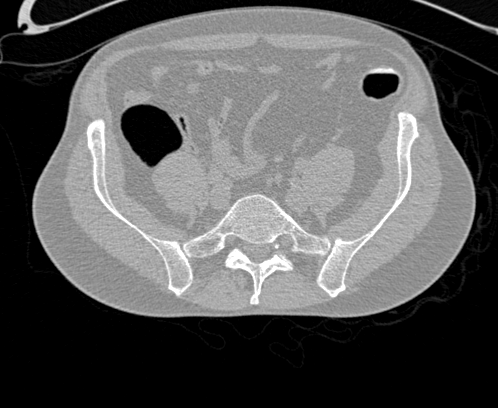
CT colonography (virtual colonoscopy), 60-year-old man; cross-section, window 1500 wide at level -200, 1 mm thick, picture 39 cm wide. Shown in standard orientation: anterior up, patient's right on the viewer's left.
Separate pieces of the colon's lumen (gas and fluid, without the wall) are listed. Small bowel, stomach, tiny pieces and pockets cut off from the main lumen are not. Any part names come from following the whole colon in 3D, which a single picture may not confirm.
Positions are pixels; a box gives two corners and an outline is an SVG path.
The fluid lies against the anterior wall of the bowel, so the patient is prone (face down).
Height: about 4 cm below the iliac crests. 2 separate pieces of colon lumen.
1. Cecum, on the patient's right: x1=121 y1=105 x2=181 y2=165; 3.7 cm wide; gas-filled, no fluid.
2. Sigmoid colon, on the patient's left: x1=363 y1=68 x2=397 y2=97; 2.2 cm wide; 15% of it is fluid, tagged (420 HU), up to 5 mm deep, fluid at x1=369 y1=68 x2=395 y2=74.